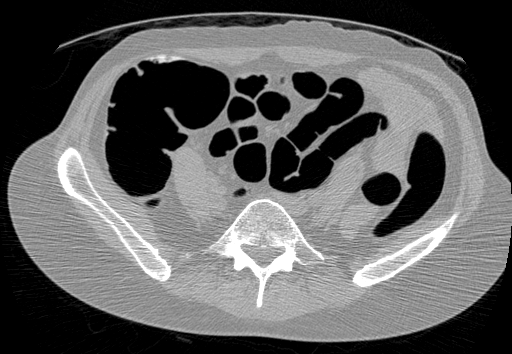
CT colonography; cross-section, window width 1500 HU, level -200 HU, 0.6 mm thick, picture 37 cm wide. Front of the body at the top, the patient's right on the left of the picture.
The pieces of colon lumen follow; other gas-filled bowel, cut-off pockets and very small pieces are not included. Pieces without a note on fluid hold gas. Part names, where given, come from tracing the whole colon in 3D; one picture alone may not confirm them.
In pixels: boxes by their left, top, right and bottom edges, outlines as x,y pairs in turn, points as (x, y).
The fluid lies against the anterior wall of the bowel, so the patient is prone.
Level: about 1 cm below the top of the iliac crests. Colon lumen: 2 pieces.
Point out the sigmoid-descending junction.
On the patient's left, outline (423,133,432,136,443,154,444,175,440,192,418,218,379,236,374,233,377,225,388,221,383,220,389,217,412,187,408,181,411,156,418,137), 2.6 cm wide.
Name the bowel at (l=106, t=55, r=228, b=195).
Cecum near the ascending colon, 4.1 cm wide, under 5% fluid, contrast-tagged, about 280 HU, up to 7 mm deep, fluid at (l=153, t=55, r=182, b=63).